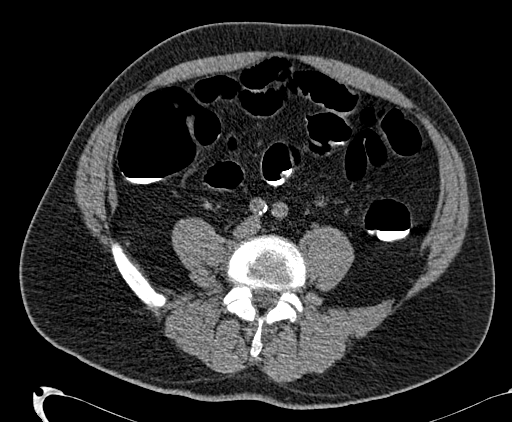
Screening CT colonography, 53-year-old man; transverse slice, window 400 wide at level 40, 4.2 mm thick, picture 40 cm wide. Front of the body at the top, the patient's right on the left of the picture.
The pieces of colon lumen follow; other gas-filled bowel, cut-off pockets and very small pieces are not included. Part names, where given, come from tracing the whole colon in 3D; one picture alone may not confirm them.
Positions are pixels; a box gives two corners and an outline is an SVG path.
Patient supine: fluid settles along the posterior wall.
The slice lies at the iliac crests. The open lumen of the colon shows in 6 places.
1. Ascending colon, on the patient's right: x1=119 y1=89 x2=195 y2=183; 5.0 cm wide; about 5% fluid, contrast-tagged, about 800 HU, up to 6 mm deep, fluid at x1=128 y1=176 x2=161 y2=183.
2. Upper cecum or lowest ascending colon, on the patient's right: x1=195 y1=110 x2=219 y2=143; 1.9 cm wide; filled with gas.
3. Sigmoid colon, near the midline: x1=264 y1=144 x2=292 y2=185; 2.0 cm wide; 20% of it is fluid, contrast-tagged, about 680 HU, fluid at x1=268 y1=168 x2=292 y2=185.
4. Sigmoid colon, on the patient's left: x1=309 y1=114 x2=350 y2=143; 2.0 cm wide; filled with gas.
5. Descending colon near the sigmoid colon, on the patient's left: x1=366 y1=200 x2=408 y2=240; 2.5 cm wide; fluid fills about 25%, tagged bright, near 810 HU, up to 11 mm deep, fluid at x1=371 y1=227 x2=407 y2=240.
6. Sigmoid colon near the descending colon, on the patient's left: outline M392 110L399 112L400 119L409 122L416 129L419 137V145L417 149L411 153H400L395 149L383 126L382 123L385 117Z; 2.2 cm wide; filled with gas.
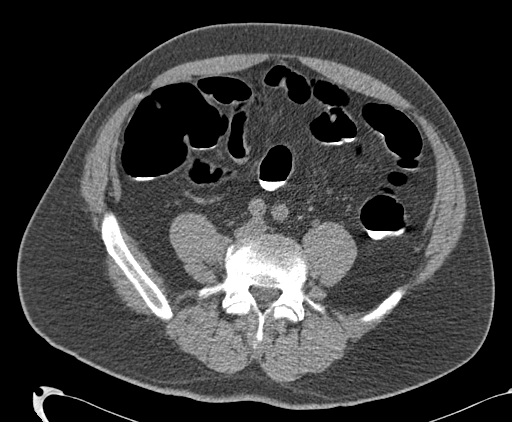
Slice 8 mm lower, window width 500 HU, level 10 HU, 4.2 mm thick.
5 separate pieces of colon lumen.
1. Ascending colon near the cecum, on the patient's right: outline M180 84L193 87L217 113L215 142L195 146L191 132L186 130L181 136L185 149L181 161L152 179L140 181L123 163L124 148L128 149L126 131L143 100L147 98L155 110H162L165 105L154 92Z; 4.3 cm wide; a little fluid, contrast-tagged, about 460 HU, up to 5 mm deep, fluid at x1=135 y1=176 x2=152 y2=181.
2. Sigmoid colon, near the midline: x1=260 y1=147 x2=290 y2=190; 2.1 cm wide; about 15% fluid, tagged bright, near 980 HU, up to 9 mm deep, fluid at x1=260 y1=179 x2=283 y2=190.
3. Sigmoid colon, on the patient's left: x1=312 y1=114 x2=354 y2=140; 1.4 cm wide; gas-filled; some tagged residue lies along the wall.
4. Junction of the sigmoid and descending colon, on the patient's left: x1=362 y1=197 x2=402 y2=238; 2.8 cm wide; fluid fills about 15%, tagged (750 HU), up to 8 mm deep, fluid at x1=368 y1=229 x2=401 y2=238.
5. Sigmoid colon near the descending colon, on the patient's left: outline M370 105L389 106L395 112L401 113L412 124L420 140V147L416 155H401L390 148L386 141V135L376 128L365 114V108Z; 2.5 cm wide; filled with gas.
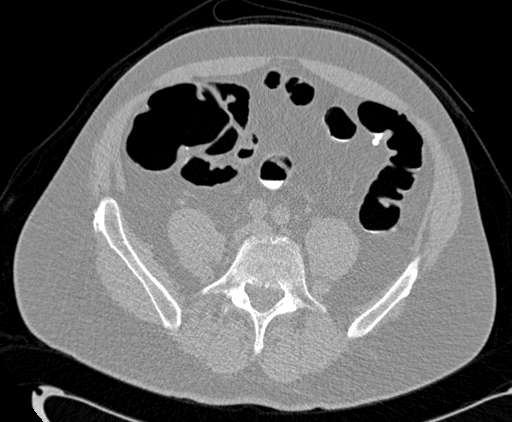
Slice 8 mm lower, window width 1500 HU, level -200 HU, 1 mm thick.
Colon lumen: 5 pieces.
1. Ascending colon near the cecum, on the patient's right: outline M180 84L194 85L200 101H205L203 93L209 92L228 121L208 142L181 143L169 166L145 168L127 151L134 120L151 109L148 101L154 93Z; 4.2 cm wide; filled with gas.
2. Upper cecum or lowest ascending colon, on the patient's right: outline M231 128L236 132V139L230 149L224 152L214 154L206 152V150L217 142Z; 1.1 cm wide; gas only.
3. Sigmoid colon, near the midline: x1=261 y1=161 x2=285 y2=189; 1.8 cm wide; 30% of it is fluid, tagged bright, near 980 HU, up to 9 mm deep, fluid at x1=261 y1=178 x2=283 y2=189.
4. Sigmoid colon, on the patient's left: x1=325 y1=108 x2=355 y2=138; 1.7 cm wide; gas-filled; some tagged residue lies along the wall.
5. Sigmoid colon near the descending colon, on the patient's left: outline M369 101L396 111L398 116L404 115L422 141L420 165L403 168L413 178L410 186L395 188L401 198L376 197L384 208L394 206L399 210L396 221L385 233L367 231L360 220V210L371 185L383 169L396 166L390 158L398 153L387 143L394 134L390 128L384 129V135L376 139L374 132L360 120L358 108Z; 2.2 cm wide; a little fluid, tagged (870 HU), up to 7 mm deep, fluid at x1=374 y1=131 x2=384 y2=139.